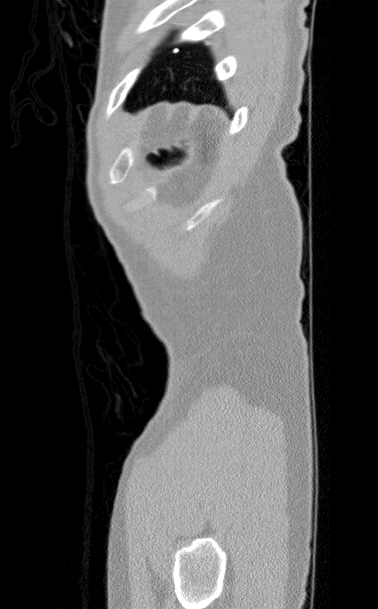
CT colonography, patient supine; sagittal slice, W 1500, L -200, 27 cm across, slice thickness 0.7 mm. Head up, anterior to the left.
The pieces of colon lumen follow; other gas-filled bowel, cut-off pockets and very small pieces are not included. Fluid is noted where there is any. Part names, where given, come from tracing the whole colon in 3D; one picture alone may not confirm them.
In pixels: boxes by their left, top, right and bottom edges, outlines as x,y pairs in turn, points as (x, y).
The plane lies 14 cm left of the midline. One piece of colon lumen.
1. Descending colon: (l=150, t=150, r=168, b=163); 0.5 cm wide.